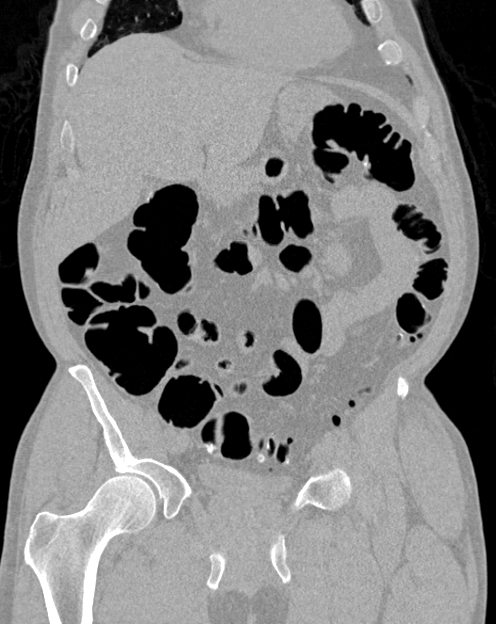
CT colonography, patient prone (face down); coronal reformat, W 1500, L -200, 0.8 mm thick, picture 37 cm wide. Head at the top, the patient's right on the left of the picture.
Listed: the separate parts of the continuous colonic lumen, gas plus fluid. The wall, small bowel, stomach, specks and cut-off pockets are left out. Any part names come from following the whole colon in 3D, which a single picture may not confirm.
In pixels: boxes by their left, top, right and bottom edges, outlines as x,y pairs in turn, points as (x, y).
Colon lumen: 9 pieces.
1. Ascending colon, on the patient's right: outline (136,305,148,308,155,319,151,325,136,326,137,331,147,336,150,345,154,331,163,326,176,341,176,353,163,376,148,392,137,395,117,382,122,373,110,374,111,369,89,349,85,339,89,330,108,328,108,321,90,322,95,316,117,311,121,306); 3.5 cm wide; gas-filled, no fluid.
2. Transverse colon near the hepatic flexure, on the patient's right: (l=128, t=185, r=197, b=292); 3.6 cm wide; gas-filled, no fluid.
3. Cecum, on the patient's right: (l=158, t=375, r=214, b=427); 3.4 cm wide; filled with gas.
4. Sigmoid colon, near the midline: (l=202, t=420, r=214, b=441); 0.8 cm wide; gas only.
5. Sigmoid colon, near the midline: (l=221, t=412, r=250, b=458); 2.0 cm wide; filled with gas.
6. Transverse colon, on the patient's left: (l=258, t=191, r=312, b=243); 2.1 cm wide; gas-filled, no fluid.
7. Sigmoid colon, on the patient's left: (l=277, t=446, r=285, b=461); 0.6 cm wide; no fluid.
8. Transverse colon near the splenic flexure, on the patient's left: outline (351,103,359,106,360,116,364,111,384,116,384,121,377,126,379,129,390,126,383,143,396,132,399,137,393,149,404,140,410,144,408,157,413,180,408,188,396,190,373,177,367,153,361,160,354,149,349,150,332,138,324,141,329,147,322,149,344,155,347,163,339,172,330,172,316,162,314,150,318,147,313,138,316,114,337,105,346,113); 2.7 cm wide; filled with gas.
9. Sigmoid colon, on the patient's left: (l=397, t=293, r=424, b=332); 2.0 cm wide; gas-filled, no fluid.